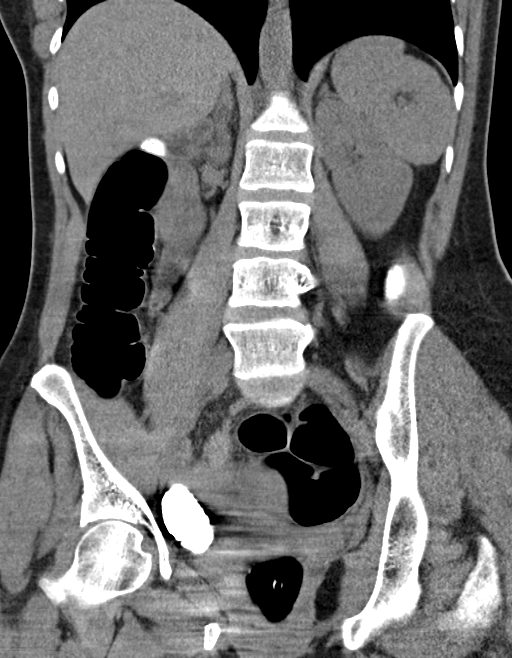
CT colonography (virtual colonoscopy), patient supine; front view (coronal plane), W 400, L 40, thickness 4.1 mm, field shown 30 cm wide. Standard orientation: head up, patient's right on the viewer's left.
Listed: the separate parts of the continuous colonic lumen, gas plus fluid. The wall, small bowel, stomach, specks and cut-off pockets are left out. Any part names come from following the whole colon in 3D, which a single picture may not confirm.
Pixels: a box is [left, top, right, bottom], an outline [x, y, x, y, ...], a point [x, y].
7 separate pieces of colon lumen.
| Part | Side | Place | Width | Content |
| --- | --- | --- | --- | --- |
| loop of colon | on the patient's right | outline [136, 152, 157, 158, 164, 168, 154, 200, 149, 207, 135, 209, 150, 217, 152, 253, 145, 267, 133, 266, 141, 272, 136, 274, 142, 283, 139, 302, 127, 309, 112, 306, 110, 310, 134, 318, 137, 338, 123, 344, 141, 345, 143, 362, 132, 379, 120, 377, 113, 391, 102, 392, 73, 362, 74, 330, 87, 324, 78, 315, 90, 306, 83, 298, 83, 288, 92, 284, 85, 277, 87, 262, 88, 258, 99, 258, 87, 249, 91, 241, 89, 223, 104, 177, 113, 165, 127, 164, 130, 154] | 3.4 cm | filled with gas |
| loop of colon | on the patient's right | [144, 141, 163, 153] | 0.7 cm | fluid-filled, almost no gas, tagged (770 HU) |
| loop of colon | on the patient's right | [163, 486, 211, 552] | 2.2 cm | fluid-filled, almost no gas, tagged (2620 HU) |
| loop of colon | near the midline | [241, 416, 284, 449] | 2.0 cm | filled with gas |
| rectum | near the midline | outline [283, 561, 290, 561, 297, 565, 299, 581, 294, 597, 286, 611, 275, 615, 270, 612, 269, 602, 271, 599, 268, 598, 264, 606, 258, 597, 257, 591, 253, 589, 252, 583, 254, 572] | 2.1 cm | gas-filled, no fluid |
| loop of colon | on the patient's left | outline [277, 455, 290, 456, 309, 467, 311, 470, 305, 478, 313, 482, 322, 481, 328, 472, 351, 468, 357, 475, 356, 496, 333, 518, 315, 523, 299, 522, 294, 516, 291, 478, 272, 460] | 2.4 cm | gas-filled, no fluid |
| loop of colon | - | [291, 407, 352, 462] | 2.5 cm | no fluid |